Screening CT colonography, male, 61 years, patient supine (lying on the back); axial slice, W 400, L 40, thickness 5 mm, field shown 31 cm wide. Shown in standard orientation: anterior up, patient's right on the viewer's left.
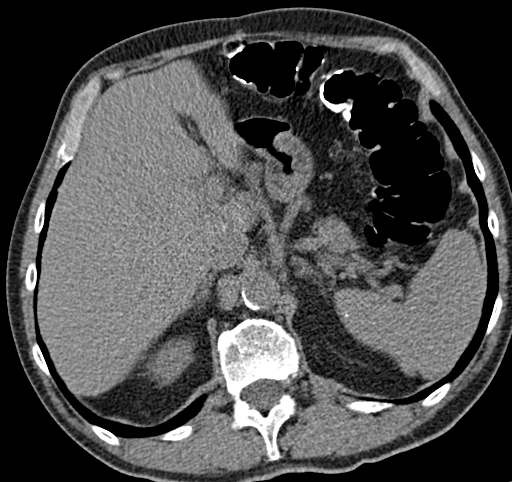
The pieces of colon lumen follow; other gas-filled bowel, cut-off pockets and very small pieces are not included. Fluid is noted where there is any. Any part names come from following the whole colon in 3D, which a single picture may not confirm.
Boxes give (left top right bottom), outlines (x y x y ...) and points (x y), in pixels.
Level: about 10 cm above the iliac crests. The open lumen of the colon shows in 3 places.
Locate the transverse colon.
Near the midline, outline (287 42 299 44 300 49 293 61 289 92 284 95 273 93 273 85 270 82 266 84 264 90 260 90 255 79 247 81 231 66 233 58 253 45 267 45 270 51 276 54 277 44), 2.1 cm wide, gas-filled; some tagged residue lies along the wall; on the patient's left, (306 49 320 74), 0.8 cm wide; left colic (splenic) flexure running into the transverse colon, on the patient's left, outline (345 72 370 76 376 87 393 83 400 95 385 108 411 102 416 116 407 126 425 128 413 140 429 133 436 141 441 167 425 176 445 173 449 195 437 219 420 214 420 221 405 222 420 234 379 232 377 216 401 220 384 209 385 200 404 195 378 192 394 186 377 177 371 162 385 145 362 142 364 129 350 123 355 101 348 118 323 102 326 83), 2.9 cm wide, fluid fills about 5%, tagged bright, near 740 HU, fluid at (323 96 353 118).